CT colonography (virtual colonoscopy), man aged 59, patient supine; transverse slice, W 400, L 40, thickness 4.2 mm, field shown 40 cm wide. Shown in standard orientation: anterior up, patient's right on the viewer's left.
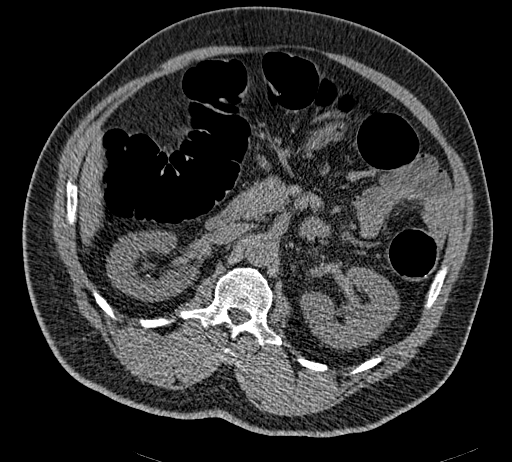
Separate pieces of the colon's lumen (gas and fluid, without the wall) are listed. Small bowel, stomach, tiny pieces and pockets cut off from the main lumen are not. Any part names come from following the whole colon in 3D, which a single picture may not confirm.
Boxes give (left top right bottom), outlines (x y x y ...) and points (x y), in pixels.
The slice lies about 11 cm above the iliac crests. 7 separate pieces of colon lumen.
1. Right colic (hepatic) flexure running into the ascending colon, on the patient's right: (105 131 126 145); 1.1 cm wide; no fluid.
2. Transverse colon running into the right colic (hepatic) flexure, on the patient's right: outline (196 105 247 126 239 159 226 157 238 166 231 186 222 188 220 198 213 196 207 210 177 221 139 217 134 204 130 215 113 211 106 197 108 153 127 153 132 137 145 136 157 148 154 156 166 158 158 177 170 166 179 178 172 155 192 162 196 158 182 149 194 142 191 135 213 136 194 125); 3.9 cm wide; filled with gas.
3. Transverse colon, near the midline: (183 62 244 101); 2.8 cm wide; gas only.
4. Transverse colon, on the patient's left: (263 54 317 107); 3.1 cm wide; filled with gas.
5. Transverse colon, on the patient's left: (319 84 331 100); 0.9 cm wide; gas only.
6. Transverse colon, on the patient's left: (359 117 417 167); 3.8 cm wide; no fluid.
7. Descending colon, on the patient's left: (391 231 433 274); 3.2 cm wide; filled with gas.
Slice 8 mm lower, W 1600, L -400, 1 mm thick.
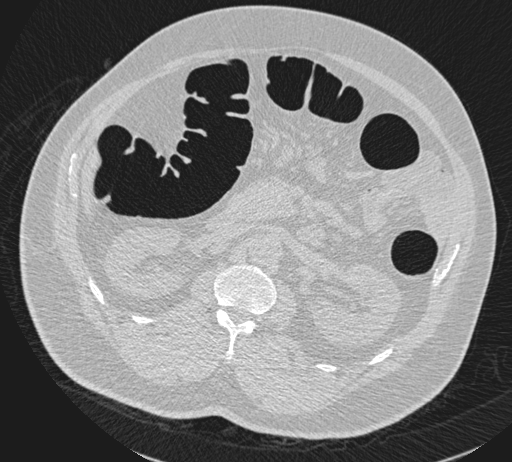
5 separate pieces of colon lumen.
1. Transverse colon running into the right colic (hepatic) flexure, on the patient's right: outline (232 60 245 64 248 82 244 93 229 97 246 100 248 110 224 114 247 120 252 136 230 187 187 216 111 210 111 193 95 193 104 130 119 126 129 133 124 155 135 151 136 139 143 140 156 159 164 159 159 176 169 168 178 178 171 157 186 165 192 161 177 150 180 141 188 141 184 133 208 135 186 125 188 98 209 103 196 90 187 91 188 77 195 69); 4.1 cm wide; gas-filled, no fluid.
2. Transverse colon, on the patient's left: (267 56 312 109); 2.8 cm wide; filled with gas.
3. Transverse colon, on the patient's left: outline (317 64 340 81 337 99 347 87 357 91 362 103 361 109 354 119 348 122 338 121 312 112 309 108); 2.1 cm wide; filled with gas.
4. Transverse colon, on the patient's left: (360 114 418 169); 4.2 cm wide; no fluid.
5. Descending colon, on the patient's left: (392 231 436 274); 3.3 cm wide; filled with gas.
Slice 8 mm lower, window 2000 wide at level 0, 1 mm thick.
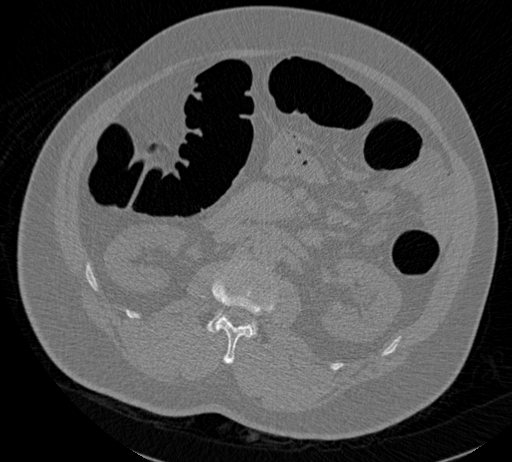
5 separate pieces of colon lumen.
1. Right colic (hepatic) flexure running into the ascending colon, on the patient's right: (89 124 142 206); 3.3 cm wide; gas-filled, no fluid.
2. Transverse colon running into the right colic (hepatic) flexure, on the patient's right: outline (225 60 239 60 251 73 249 89 243 95 251 98 252 112 238 114 239 118 249 120 252 127 244 164 225 191 197 212 184 216 136 211 133 203 149 171 160 171 161 180 169 174 181 179 175 165 179 162 187 168 190 161 180 156 180 146 188 142 188 133 203 136 199 127 187 126 185 104 189 95 203 100 202 93 194 90 199 84 197 76); 4.0 cm wide; gas only.
3. Transverse colon, on the patient's left: (269 57 371 128); 4.0 cm wide; gas only.
4. Transverse colon, on the patient's left: (364 119 421 169); 3.7 cm wide; gas-filled, no fluid.
5. Descending colon, on the patient's left: (393 231 438 273); 3.3 cm wide; no fluid.